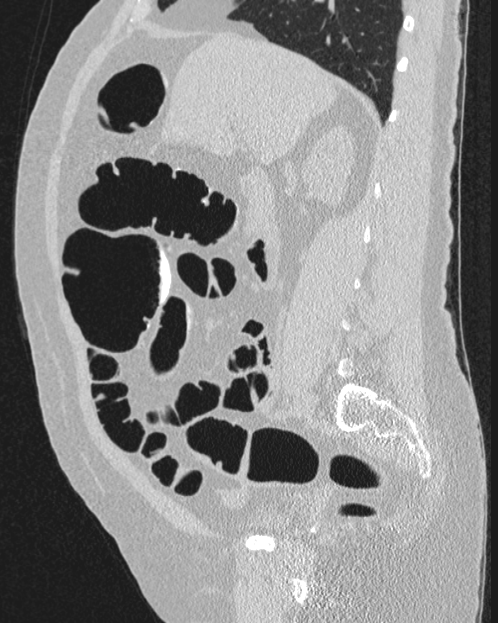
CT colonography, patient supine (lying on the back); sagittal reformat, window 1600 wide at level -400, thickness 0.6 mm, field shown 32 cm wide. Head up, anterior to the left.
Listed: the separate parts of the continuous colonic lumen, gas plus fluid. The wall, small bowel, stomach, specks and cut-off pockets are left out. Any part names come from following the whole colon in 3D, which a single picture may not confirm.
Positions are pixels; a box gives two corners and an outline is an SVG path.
The plane lies 4 cm right of the midline. The open lumen of the colon shows in 7 places.
1. Colonic loop: x1=62 y1=228 x2=159 y2=351; 5.1 cm wide; gas, with bright residue at its wall.
2. Colonic loop: outline M121 158L146 160L153 167L166 164L172 179L177 177V171L193 174L207 188L199 200L205 207L213 192L222 195V205L226 200L232 202L235 214L230 226L214 242L203 244L190 238V232H184L182 237L174 236L173 230L169 235L158 232L156 216L151 218L150 225H127L115 230L88 224L79 210L80 197L99 182L96 173L101 165L109 163L112 173L119 176L115 163Z; 3.6 cm wide; gas only.
3. Colonic loop: x1=98 y1=64 x2=164 y2=132; 3.4 cm wide; gas-filled, no fluid.
4. Colonic loop: outline M209 417L227 422L232 427H240L246 432L245 443L235 473L223 469L221 459L214 463L210 455L197 451L188 442L189 427Z; 2.4 cm wide; filled with gas.
5. Colonic loop: x1=248 y1=428 x2=317 y2=483; 3.2 cm wide; filled with gas.
6. Colonic loop: x1=330 y1=456 x2=377 y2=488; 1.8 cm wide; no fluid.
7. Colonic loop: x1=342 y1=505 x2=372 y2=515; 0.6 cm wide; no fluid.